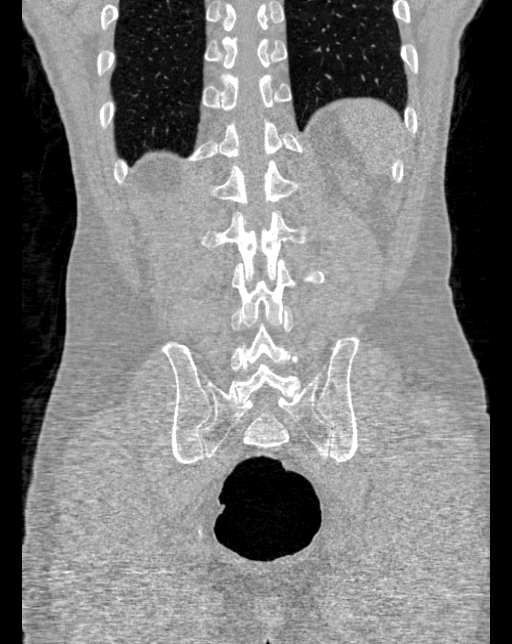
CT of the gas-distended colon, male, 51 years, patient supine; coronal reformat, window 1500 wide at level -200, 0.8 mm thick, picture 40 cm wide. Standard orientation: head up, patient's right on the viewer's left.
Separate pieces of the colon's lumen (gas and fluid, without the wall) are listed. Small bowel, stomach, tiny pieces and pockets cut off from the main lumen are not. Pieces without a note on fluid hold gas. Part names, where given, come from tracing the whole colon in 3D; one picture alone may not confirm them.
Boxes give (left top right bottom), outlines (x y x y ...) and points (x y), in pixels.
Colon lumen: one piece.
1. Rectum near the sigmoid colon, across the midline: (214 457 320 560); 6.9 cm wide.